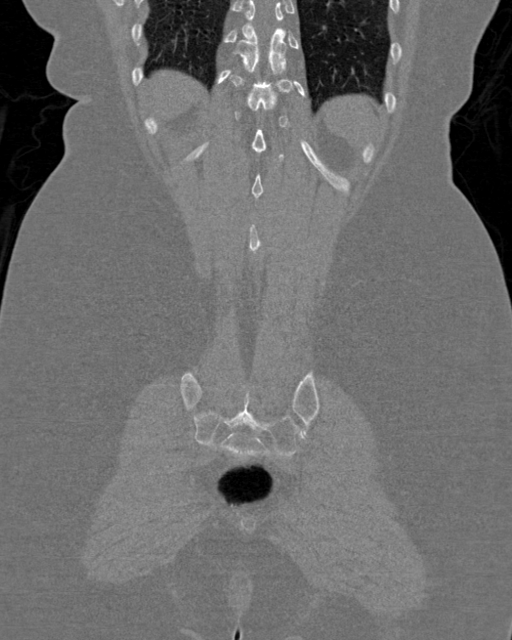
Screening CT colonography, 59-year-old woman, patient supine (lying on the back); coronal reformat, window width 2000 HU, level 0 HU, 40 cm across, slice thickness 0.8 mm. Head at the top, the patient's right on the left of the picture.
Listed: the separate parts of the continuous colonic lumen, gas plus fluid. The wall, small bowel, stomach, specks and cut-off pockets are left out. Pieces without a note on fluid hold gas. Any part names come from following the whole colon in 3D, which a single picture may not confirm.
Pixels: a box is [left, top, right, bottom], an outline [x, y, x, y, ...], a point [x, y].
One piece of colon lumen.
1. Rectum, near the midline: [220, 467, 270, 501]; 2.5 cm wide.